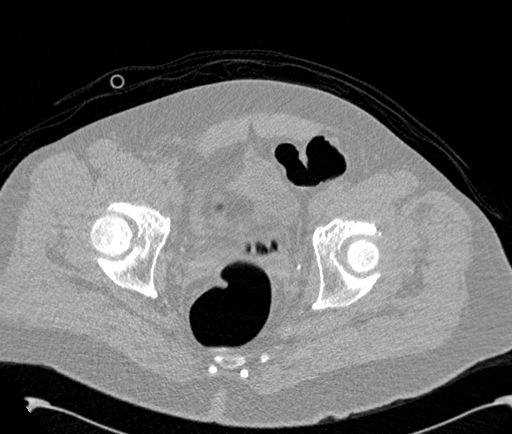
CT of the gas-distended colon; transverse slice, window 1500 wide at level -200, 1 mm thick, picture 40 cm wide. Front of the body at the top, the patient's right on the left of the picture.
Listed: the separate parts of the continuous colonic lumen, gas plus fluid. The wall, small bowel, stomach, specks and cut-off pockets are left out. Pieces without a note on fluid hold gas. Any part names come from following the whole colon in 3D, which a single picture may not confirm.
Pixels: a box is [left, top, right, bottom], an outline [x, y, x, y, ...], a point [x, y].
The fluid lies against the back wall of the bowel, so the patient is supine (lying on the back).
Height: about 14 cm below the iliac crests. The open lumen of the colon shows in 2 places.
| Part | Side | Place | Width | Content |
| --- | --- | --- | --- | --- |
| rectum | near the midline | [190, 265, 270, 355] | 4.7 cm | fluid fills about 5%, not tagged, about 50 HU, up to 9 mm deep, fluid at [206, 345, 233, 355] |
| sigmoid colon | on the patient's left | outline [321, 136, 342, 156, 344, 170, 315, 184, 294, 183, 288, 178, 286, 167, 275, 155, 277, 147, 281, 144, 292, 145, 297, 151, 298, 160, 307, 170, 309, 162, 307, 146, 312, 139] | 2.5 cm | gas |